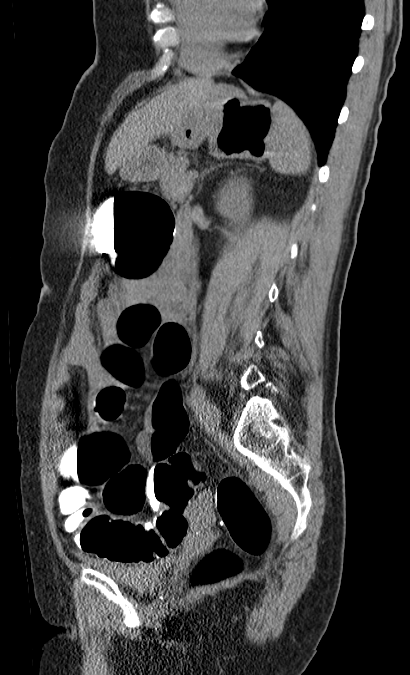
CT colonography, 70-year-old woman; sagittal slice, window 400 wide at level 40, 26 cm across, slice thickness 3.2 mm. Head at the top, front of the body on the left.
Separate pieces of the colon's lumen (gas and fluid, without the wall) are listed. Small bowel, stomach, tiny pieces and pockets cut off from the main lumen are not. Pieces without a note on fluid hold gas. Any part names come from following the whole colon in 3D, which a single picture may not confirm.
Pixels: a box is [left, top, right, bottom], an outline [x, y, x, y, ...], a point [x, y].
The fluid lies against the front wall of the bowel, so the patient is prone (face down).
The plane lies 3 cm left of the midline. 7 separate pieces of colon lumen.
1. Loop of colon: [62, 435, 128, 482]; 2.8 cm wide; fluid fills about 20%, contrast-tagged, about 650 HU, up to 12 mm deep, fluid at [62, 443, 80, 481].
2. Loop of colon: [63, 509, 88, 530]; 0.7 cm wide; filled with fluid, tagged (1000 HU).
3. Loop of colon: outline [99, 517, 107, 517, 106, 520, 110, 524, 128, 523, 136, 531, 140, 527, 146, 537, 151, 531, 166, 553, 159, 554, 151, 539, 148, 542, 151, 559, 139, 556, 136, 561, 100, 556, 96, 549, 88, 551, 79, 547, 73, 531, 83, 531, 89, 523]; 2.4 cm wide; about 5% fluid, contrast-tagged, about 510 HU, up to 6 mm deep, fluid at [73, 531, 82, 547].
4. Loop of colon: [94, 193, 173, 277]; 4.7 cm wide; fluid fills about 20%, contrast-tagged, about 1750 HU, up to 16 mm deep, fluid at [94, 198, 118, 264].
5. Loop of colon: outline [178, 455, 188, 458, 190, 472, 199, 477, 195, 480, 192, 475, 187, 475, 184, 479, 185, 486, 191, 493, 180, 512, 186, 526, 178, 542, 171, 546, 157, 523, 163, 513, 171, 511, 171, 506, 163, 498, 152, 503, 148, 495, 148, 483, 152, 467, 159, 465, 172, 467, 174, 463, 171, 458]; 2.1 cm wide; fluid fills about 10%, tagged bright, near 950 HU, up to 7 mm deep, fluid at [148, 468, 158, 503].
6. Rectum: [197, 553, 238, 581]; 1.5 cm wide.
7. Loop of colon: outline [227, 478, 235, 478, 242, 483, 267, 518, 268, 535, 257, 552, 249, 552, 240, 546, 219, 510, 219, 486]; 2.5 cm wide.